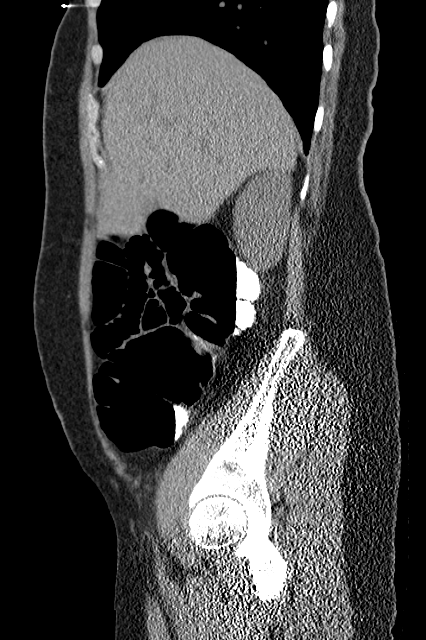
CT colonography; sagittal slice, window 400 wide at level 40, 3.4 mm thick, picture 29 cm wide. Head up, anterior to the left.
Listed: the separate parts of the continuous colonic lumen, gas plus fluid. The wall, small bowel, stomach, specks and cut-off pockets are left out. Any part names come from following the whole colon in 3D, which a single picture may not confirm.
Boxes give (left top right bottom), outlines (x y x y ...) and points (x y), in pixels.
Position: supine (lying on the back), as the fluid layers on the back side.
The plane lies 8 cm right of the midline. Colon lumen: 5 pieces.
Transverse colon at (93 262 123 322): 2.0 cm wide, filled with gas. Cecum at outline (164 328 178 332 207 365 209 374 204 383 201 379 196 381 199 394 190 404 157 391 151 393 186 414 175 440 126 449 103 428 99 408 113 407 98 402 94 378 103 376 120 386 119 376 101 371 102 366 114 366 116 360 111 355 115 351): 4.0 cm wide, a little fluid, tagged bright, near 940 HU, up to 10 mm deep, fluid at (172 406 186 440). Transverse colon near the hepatic flexure at (99 245 121 263): 0.9 cm wide, gas-filled, no fluid. Hepatic flexure running into the ascending colon at outline (157 213 165 213 175 217 175 222 173 224 175 227 181 226 182 224 183 226 186 226 185 231 180 234 177 239 165 250 151 234 149 228 151 217): 1.6 cm wide, gas only. Ascending colon near the hepatic flexure at outline (201 226 212 227 223 236 233 258 256 275 258 285 256 297 242 299 252 306 250 324 228 331 218 343 197 333 186 322 192 312 216 328 221 327 210 312 192 308 193 300 199 302 204 294 197 289 183 292 179 275 171 270 168 261 168 254): 3.8 cm wide, 20% of it is fluid, tagged bright, near 1120 HU, up to 18 mm deep, fluid at (232 259 258 331).